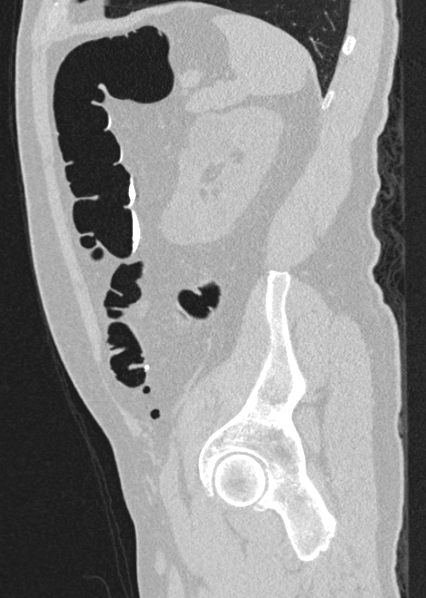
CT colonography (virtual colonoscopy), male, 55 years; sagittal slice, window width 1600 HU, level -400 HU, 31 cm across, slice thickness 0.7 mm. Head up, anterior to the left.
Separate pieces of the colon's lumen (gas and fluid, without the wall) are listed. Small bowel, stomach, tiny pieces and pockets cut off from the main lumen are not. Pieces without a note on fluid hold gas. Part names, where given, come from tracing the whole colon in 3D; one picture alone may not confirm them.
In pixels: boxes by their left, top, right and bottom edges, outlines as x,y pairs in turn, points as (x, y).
Patient supine (face up): fluid settles along the posterior wall.
The plane lies 8 cm left of the midline. The open lumen of the colon shows in 3 places.
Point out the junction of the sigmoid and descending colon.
Outline (212,285,217,286,217,302,215,306,206,306,208,311,205,316,201,317,193,315,181,305,179,301,179,294,182,291,190,291,200,296,202,292,199,288), 1.4 cm wide.
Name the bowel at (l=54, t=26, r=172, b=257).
Splenic flexure running into the transverse colon, 4.5 cm wide, a little fluid, contrast-tagged, about 1190 HU, up to 8 mm deep, fluid at (l=128, t=178, r=134, b=205) and (l=129, t=209, r=139, b=250).
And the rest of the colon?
Sigmoid colon, outline (112,323,126,325,139,346,139,355,142,357,142,361,131,362,127,365,127,369,130,371,143,369,144,372,143,381,134,387,119,380,116,377,117,374,112,369,110,362,112,357,126,349,125,346,117,346,111,349,115,346,108,341,110,336,108,332,109,326), 1.5 cm wide.